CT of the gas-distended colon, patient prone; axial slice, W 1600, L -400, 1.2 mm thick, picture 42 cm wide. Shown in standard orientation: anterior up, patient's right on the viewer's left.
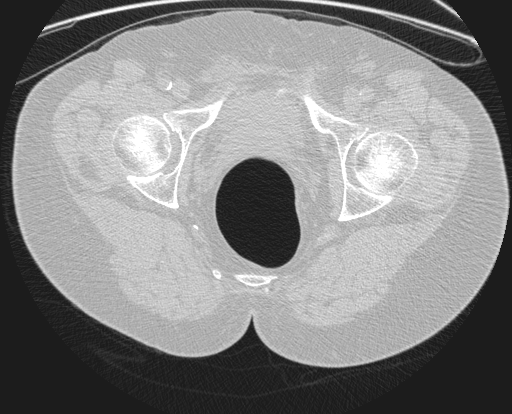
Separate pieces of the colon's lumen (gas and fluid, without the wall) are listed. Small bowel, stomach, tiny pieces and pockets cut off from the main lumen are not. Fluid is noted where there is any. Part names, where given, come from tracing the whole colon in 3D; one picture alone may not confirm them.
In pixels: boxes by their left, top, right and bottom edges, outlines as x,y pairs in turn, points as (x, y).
Level: about 15 cm below the iliac crests. The open lumen of the colon shows in one place.
1. Rectum near the sigmoid colon, near the midline: (l=216, t=159, r=299, b=266); 6.4 cm wide.